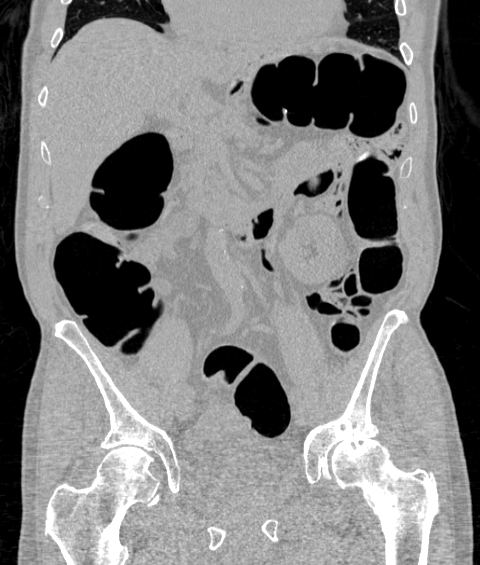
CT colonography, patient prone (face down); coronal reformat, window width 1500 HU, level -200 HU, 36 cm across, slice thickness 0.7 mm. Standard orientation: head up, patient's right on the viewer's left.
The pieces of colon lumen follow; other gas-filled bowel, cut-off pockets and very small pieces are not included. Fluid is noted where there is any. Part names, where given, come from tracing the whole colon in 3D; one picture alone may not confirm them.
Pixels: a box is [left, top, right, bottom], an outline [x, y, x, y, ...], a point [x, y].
Colon lumen: 8 pieces.
1. Ascending colon, on the patient's right: outline [80, 232, 116, 248, 116, 268, 124, 261, 132, 261, 149, 273, 148, 281, 136, 290, 140, 294, 151, 289, 150, 304, 153, 309, 159, 306, 159, 312, 146, 328, 147, 334, 136, 352, 126, 353, 122, 348, 141, 332, 140, 327, 128, 330, 112, 345, 105, 345, 84, 324, 88, 315, 75, 311, 56, 276, 58, 245]; 4.4 cm wide.
2. Transverse colon running into the hepatic flexure, on the patient's right: [90, 133, 172, 229]; 4.6 cm wide.
3. Sigmoid colon near the rectum, near the midline: outline [224, 346, 232, 346, 242, 349, 252, 357, 231, 382, 228, 381, 224, 369, 219, 369, 209, 375, 204, 371, 205, 361, 208, 356, 214, 350]; 1.9 cm wide.
4. Sigmoid colon, on the patient's left: [235, 363, 289, 437]; 3.4 cm wide.
5. Splenic flexure running into the transverse colon, on the patient's left: [252, 53, 405, 136]; 4.0 cm wide.
6. Sigmoid-descending junction, on the patient's left: [332, 323, 358, 349]; 1.8 cm wide.
7. Descending colon, on the patient's left: [348, 157, 396, 237]; 3.4 cm wide; gas-filled; some tagged residue lies along the wall.
8. Descending colon, on the patient's left: [359, 246, 401, 292]; 3.1 cm wide.